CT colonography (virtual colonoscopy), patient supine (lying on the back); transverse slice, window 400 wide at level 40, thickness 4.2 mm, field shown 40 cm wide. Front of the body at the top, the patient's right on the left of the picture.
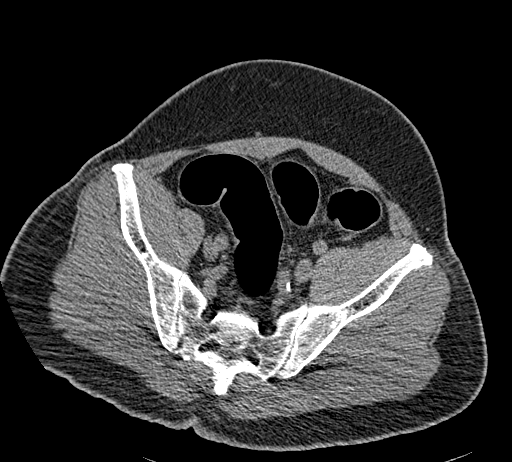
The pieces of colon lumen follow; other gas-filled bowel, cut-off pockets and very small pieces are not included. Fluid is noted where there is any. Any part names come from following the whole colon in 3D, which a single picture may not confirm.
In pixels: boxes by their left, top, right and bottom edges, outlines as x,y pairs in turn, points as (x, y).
Height: about 8 cm below the top of the iliac crests. 3 separate pieces of colon lumen.
1. Sigmoid colon near the rectum, near the midline: outline (221,155,240,158,257,169,279,226,274,270,261,289,249,286,238,268,236,252,242,240,222,207,228,187,222,186,216,199,204,203,188,198,182,188,182,177,191,164); 3.5 cm wide.
2. Sigmoid colon, on the patient's left: (l=274, t=163, r=317, b=222); 2.8 cm wide.
3. Sigmoid colon, on the patient's left: (l=330, t=190, r=378, b=228); 2.7 cm wide.
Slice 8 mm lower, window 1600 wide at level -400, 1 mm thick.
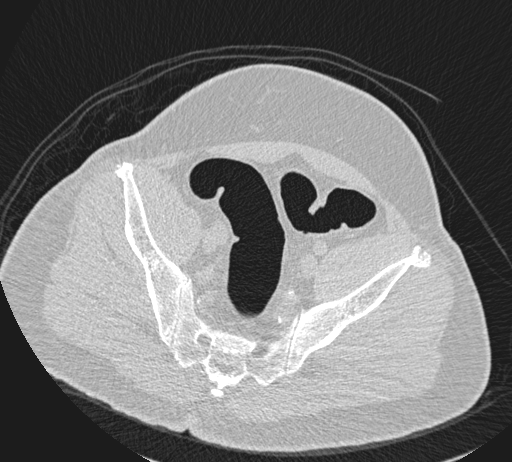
The open lumen of the colon shows in 2 places.
1. Sigmoid colon near the rectum, near the midline: outline (210,159,232,160,252,167,269,191,283,231,277,282,259,312,237,309,229,295,230,254,240,237,220,205,224,186,218,186,211,197,200,197,191,187,193,169); 3.9 cm wide.
2. Sigmoid colon, on the patient's left: outline (288,173,305,177,313,186,316,196,307,208,312,216,325,206,329,194,337,188,355,191,367,198,373,203,373,216,358,226,349,226,342,221,338,227,327,231,305,232,297,229,287,214,281,195,281,181); 2.5 cm wide.
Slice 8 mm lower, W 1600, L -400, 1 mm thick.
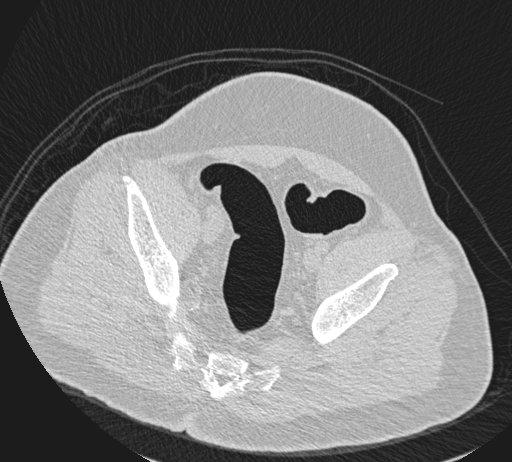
The open lumen of the colon shows in 2 places.
1. Sigmoid colon near the rectum, near the midline: outline (214,164,237,166,264,186,283,236,280,274,270,315,262,325,245,330,234,324,223,291,231,247,241,235,235,231,222,202,222,185,207,188,201,181,202,171); 4.2 cm wide.
2. Sigmoid colon, on the patient's left: (l=285, t=184, r=364, b=234); 2.7 cm wide.